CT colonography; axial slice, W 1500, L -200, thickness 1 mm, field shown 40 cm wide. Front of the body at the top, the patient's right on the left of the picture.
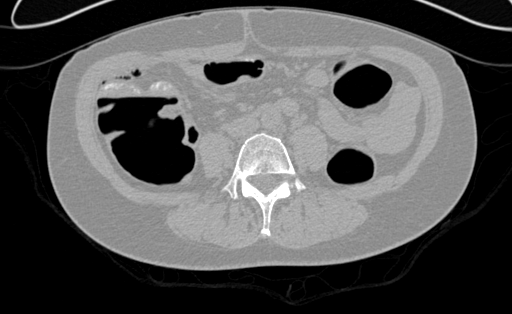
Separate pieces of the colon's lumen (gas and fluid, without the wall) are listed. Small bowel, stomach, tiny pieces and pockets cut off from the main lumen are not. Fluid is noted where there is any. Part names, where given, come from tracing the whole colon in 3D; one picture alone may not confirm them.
Pixels: a box is [left, top, right, bottom], an outline [x, y, x, y, ...], a point [x, y].
Position: prone, as the fluid layers on the anterior side.
The slice lies about 2 cm above the top of the iliac crests. The open lumen of the colon shows in 4 places.
| Part | Side | Place | Width | Content |
| --- | --- | --- | --- | --- |
| cecum | on the patient's right | [97, 80, 194, 183] | 4.8 cm | fluid fills about 20%, not tagged, about 70 HU, up to 16 mm deep, fluid at [97, 80, 178, 99] |
| transverse colon | on the patient's right | [204, 53, 262, 83] | 2.3 cm | fluid fills about 30%, not tagged, about 50 HU, up to 9 mm deep, fluid at [206, 53, 255, 64] |
| descending colon | on the patient's left | [327, 149, 372, 183] | 2.6 cm | gas |
| transverse colon | on the patient's left | [334, 65, 391, 107] | 3.0 cm | gas |